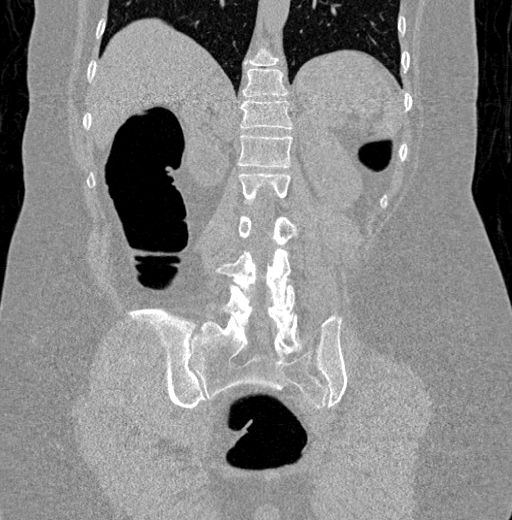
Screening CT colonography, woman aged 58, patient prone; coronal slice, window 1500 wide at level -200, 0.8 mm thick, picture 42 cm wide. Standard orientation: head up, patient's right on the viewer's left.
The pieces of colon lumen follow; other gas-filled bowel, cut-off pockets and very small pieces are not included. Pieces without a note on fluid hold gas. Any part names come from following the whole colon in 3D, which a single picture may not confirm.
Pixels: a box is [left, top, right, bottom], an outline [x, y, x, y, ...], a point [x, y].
Colon lumen: 4 pieces.
Colon, on the patient's right, at [105, 108, 187, 251]: 5.2 cm wide. Colon, on the patient's right, at [135, 256, 179, 288]: 2.4 cm wide. Colon, near the midline, at [227, 396, 306, 469]: 4.5 cm wide. Colon, on the patient's left, at [359, 141, 391, 171]: 2.2 cm wide.